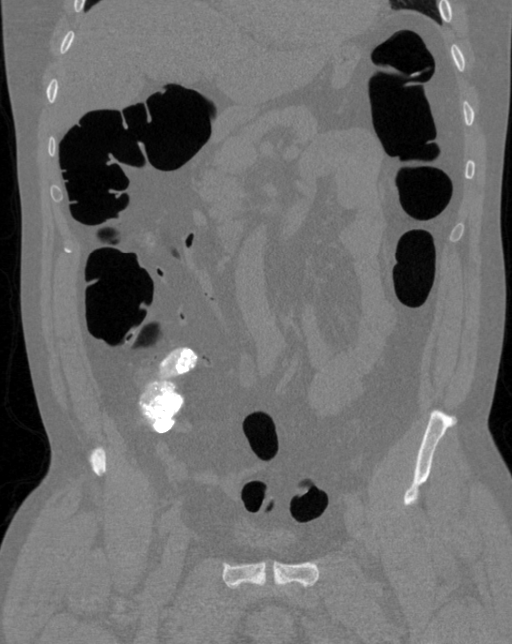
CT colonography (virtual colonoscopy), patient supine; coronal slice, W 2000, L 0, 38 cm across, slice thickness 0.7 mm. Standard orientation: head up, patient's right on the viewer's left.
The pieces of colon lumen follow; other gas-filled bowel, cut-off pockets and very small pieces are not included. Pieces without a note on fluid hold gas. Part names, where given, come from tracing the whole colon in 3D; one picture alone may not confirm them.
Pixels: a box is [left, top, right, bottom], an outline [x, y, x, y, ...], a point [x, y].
Colon lumen: 9 pieces.
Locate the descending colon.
Descending colon running into the left colic (splenic) flexure, on the patient's left, [370, 31, 437, 160], 4.2 cm wide; on the patient's left, [394, 230, 434, 305], 2.9 cm wide; on the patient's left, [397, 167, 451, 219], 3.7 cm wide.
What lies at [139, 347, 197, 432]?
Cecum, 2.9 cm wide, filled with fluid, tagged (1160 HU).
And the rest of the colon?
Stretch from the transverse colon to the ascending colon, on the patient's right, outline [168, 85, 194, 91, 211, 106, 210, 132, 205, 142, 190, 158, 171, 169, 153, 165, 140, 139, 135, 143, 142, 164, 120, 161, 109, 151, 104, 163, 117, 165, 127, 184, 124, 189, 109, 188, 107, 192, 116, 199, 125, 194, 126, 203, 114, 217, 99, 223, 76, 219, 70, 205, 78, 201, 70, 199, 66, 185, 69, 180, 63, 176, 67, 169, 61, 167, 61, 141, 75, 125, 80, 128, 81, 119, 92, 111, 118, 111, 122, 128, 127, 130, 123, 110, 142, 104, 145, 121, 150, 123, 147, 101, 156, 93, 165, 93], 4.3 cm wide.
Ascending colon, on the patient's right, [86, 249, 152, 344], 3.9 cm wide.
Sigmoid colon, near the midline, [242, 482, 264, 511], 1.5 cm wide.
Sigmoid colon, near the midline, [244, 413, 276, 459], 2.1 cm wide.
Sigmoid colon, on the patient's left, [291, 486, 326, 521], 1.8 cm wide.